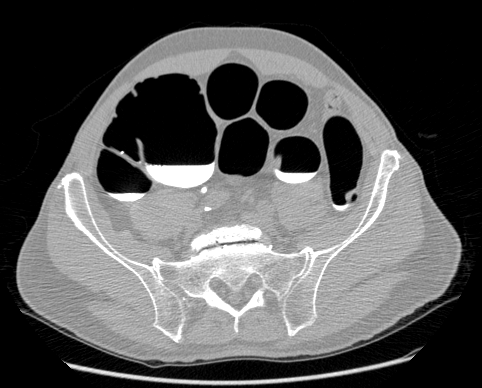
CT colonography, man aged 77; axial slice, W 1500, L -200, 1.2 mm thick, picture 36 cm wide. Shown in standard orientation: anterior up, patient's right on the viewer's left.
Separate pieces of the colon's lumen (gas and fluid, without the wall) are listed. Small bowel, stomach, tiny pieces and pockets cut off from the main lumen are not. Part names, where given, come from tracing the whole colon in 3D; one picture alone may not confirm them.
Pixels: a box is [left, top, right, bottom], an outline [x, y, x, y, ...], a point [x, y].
Patient supine (face up): fluid settles along the posterior wall.
The slice lies about 5 cm below the top of the iliac crests. Colon lumen: 7 pieces.
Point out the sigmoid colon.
Near the midline, [207, 64, 257, 119], 3.6 cm wide, gas only; near the midline, [218, 118, 268, 175], 3.4 cm wide, gas only; on the patient's left, [256, 81, 307, 129], 3.4 cm wide, no fluid; on the patient's left, [275, 137, 319, 182], 2.7 cm wide, about 25% fluid, tagged bright, near 1070 HU, up to 10 mm deep, fluid at [276, 170, 315, 182]; on the patient's left, [323, 117, 361, 209], 2.6 cm wide, a little fluid, contrast-tagged, about 870 HU, up to 5 mm deep, fluid at [334, 203, 348, 209].
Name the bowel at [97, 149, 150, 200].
Ascending colon near the cecum, 2.7 cm wide, about 15% fluid, tagged (1840 HU), up to 10 mm deep, fluid at [108, 187, 144, 200].
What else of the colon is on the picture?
Cecum, on the patient's right, [103, 74, 216, 187], 5.5 cm wide, fluid fills about 15%, contrast-tagged, about 1110 HU, up to 20 mm deep, fluid at [147, 161, 213, 187].
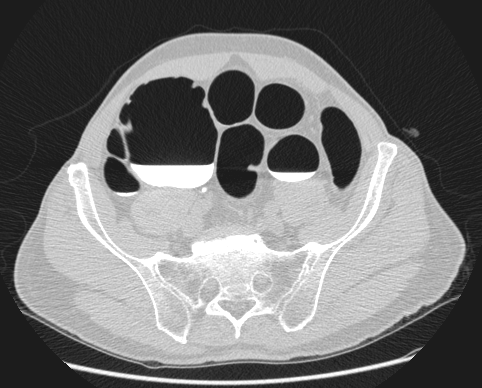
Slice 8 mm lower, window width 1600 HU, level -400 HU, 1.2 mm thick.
8 separate pieces of colon lumen.
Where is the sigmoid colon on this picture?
Near the midline, [208, 71, 253, 124], 3.4 cm wide, no fluid; sigmoid colon near the rectum, near the midline, [217, 125, 263, 196], 3.0 cm wide, gas-filled, no fluid; on the patient's left, [255, 84, 303, 128], 3.2 cm wide, filled with gas; on the patient's left, [268, 135, 318, 181], 3.3 cm wide, 20% of it is fluid, tagged (1040 HU), up to 10 mm deep, fluid at [270, 169, 314, 181]; on the patient's left, [321, 107, 360, 187], 2.6 cm wide, gas only.
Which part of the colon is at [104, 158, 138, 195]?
Ascending colon near the cecum, 1.7 cm wide, filled with gas.
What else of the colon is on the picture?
Cecum-ascending junction, on the patient's right, outline [113, 129, 118, 133, 121, 139, 124, 157, 120, 157, 108, 150, 107, 142], 1.1 cm wide, no fluid.
Cecum, on the patient's right, [120, 77, 216, 188], 6.2 cm wide, 20% of it is fluid, contrast-tagged, about 1120 HU, up to 20 mm deep, fluid at [131, 162, 212, 188].
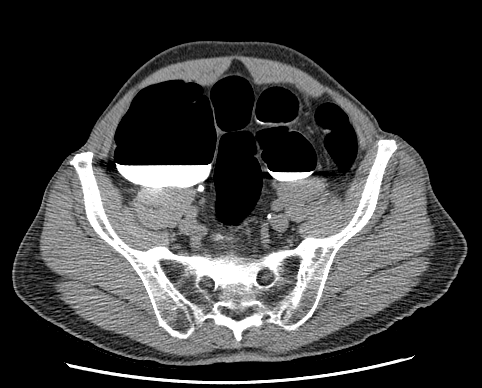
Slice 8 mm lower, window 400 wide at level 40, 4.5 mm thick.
6 separate pieces of colon lumen.
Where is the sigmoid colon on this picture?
Near the midline, [212, 77, 252, 129], 2.9 cm wide, filled with gas; sigmoid colon near the rectum, near the midline, [215, 133, 261, 219], 3.4 cm wide, no fluid; on the patient's left, [257, 88, 296, 120], 2.3 cm wide, filled with gas; on the patient's left, [258, 129, 315, 180], 3.3 cm wide, fluid fills about 15%, contrast-tagged, about 1000 HU, up to 9 mm deep, fluid at [269, 169, 311, 180]; on the patient's left, outline [325, 104, 332, 104, 340, 109, 347, 118, 347, 125, 354, 135, 354, 154, 346, 164, 337, 160, 326, 145, 327, 138, 334, 134, 336, 130, 322, 124, 316, 118, 318, 109], 2.0 cm wide, no fluid.
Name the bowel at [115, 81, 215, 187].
Cecum, 6.5 cm wide, 20% of it is fluid, contrast-tagged, about 1090 HU, up to 21 mm deep, fluid at [117, 160, 209, 187].